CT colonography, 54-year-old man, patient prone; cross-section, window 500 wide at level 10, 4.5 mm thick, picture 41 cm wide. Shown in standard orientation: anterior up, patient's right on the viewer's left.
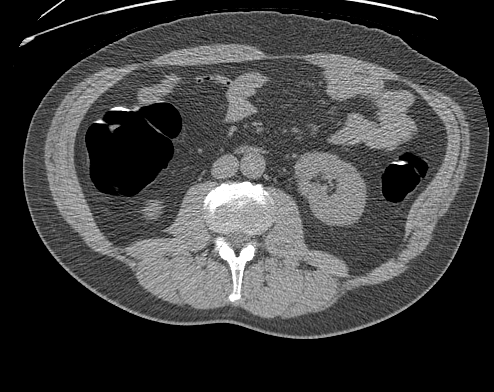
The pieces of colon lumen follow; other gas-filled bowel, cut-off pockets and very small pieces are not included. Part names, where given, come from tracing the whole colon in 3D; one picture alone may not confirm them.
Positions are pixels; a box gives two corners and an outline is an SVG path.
The slice lies about 5 cm above the top of the iliac crests. Colon lumen: 4 pieces.
Ascending colon, on the patient's right, at outline M117 106L140 117L156 134L168 140L172 149L166 165L157 161L152 179L133 194H125L108 178L103 179L111 191L99 188L91 172L94 165L87 145L88 130L93 125H103L110 136L115 134L123 122H110L106 116Z: 4.7 cm wide, under 5% fluid, tagged bright, near 570 HU, up to 6 mm deep, fluid at x1=112 y1=106 x2=129 y2=112. Ascending colon, on the patient's right, at outline M157 104L169 105L177 113L180 120V126L175 135L170 136L165 133L145 113L141 111L146 107L154 106Z: 2.0 cm wide, filled with gas. Descending colon, on the patient's left, at x1=383 y1=165 x2=418 y2=200: 2.0 cm wide, gas, with bright residue at its wall. Descending colon, on the patient's left, at x1=414 y1=161 x2=424 y2=174: 0.5 cm wide, no fluid.